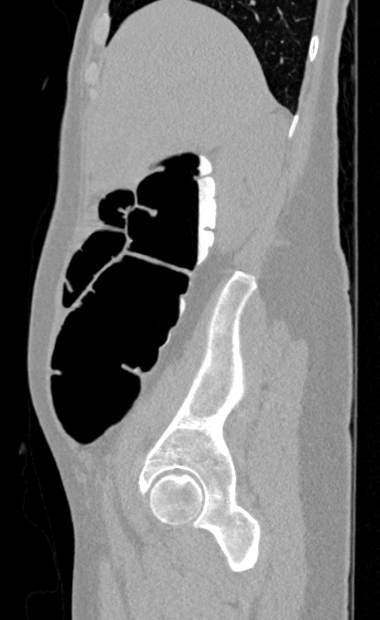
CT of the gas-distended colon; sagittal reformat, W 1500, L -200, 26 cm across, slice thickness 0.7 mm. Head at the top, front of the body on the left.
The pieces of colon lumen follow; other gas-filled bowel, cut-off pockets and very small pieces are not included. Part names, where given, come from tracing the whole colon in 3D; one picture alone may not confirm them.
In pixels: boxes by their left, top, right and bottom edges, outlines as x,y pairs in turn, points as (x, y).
The fluid lies against the posterior wall of the bowel, so the patient is supine.
The plane lies 8 cm right of the midline. Colon lumen: 2 pieces.
1. Cecum near the ascending colon: outline (124,256,185,275,187,286,178,295,184,308,168,329,165,341,157,347,155,362,148,370,143,371,139,365,120,364,139,380,139,390,128,410,96,438,80,442,66,431,56,412,51,377,61,376,62,371,52,367,52,357,70,312,81,307,88,292,95,293,93,284,98,277); 5.7 cm wide; a little fluid, tagged bright, near 410 HU, up to 5 mm deep, fluid at (l=178, t=298, r=184, b=316).
2. Ascending colon: (l=128, t=153, r=216, b=269); 4.0 cm wide; about 20% fluid, contrast-tagged, about 690 HU, up to 15 mm deep, fluid at (l=198, t=156, r=211, b=174) and (l=195, t=179, r=216, b=263).